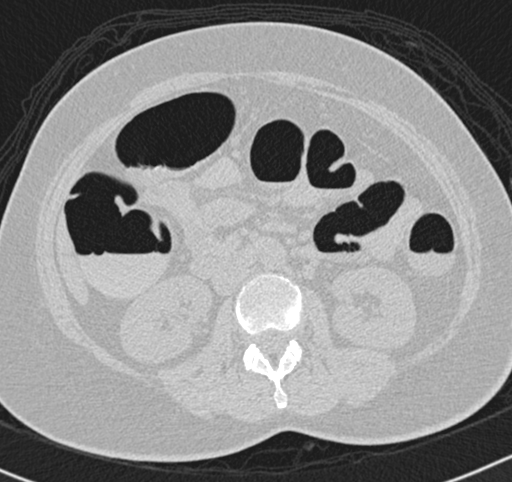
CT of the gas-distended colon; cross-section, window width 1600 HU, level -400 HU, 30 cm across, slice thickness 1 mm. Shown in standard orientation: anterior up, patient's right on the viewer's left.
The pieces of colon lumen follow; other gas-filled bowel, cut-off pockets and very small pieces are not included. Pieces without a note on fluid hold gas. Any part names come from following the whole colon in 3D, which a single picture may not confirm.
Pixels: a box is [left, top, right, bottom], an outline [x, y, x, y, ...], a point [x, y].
The fluid lies against the posterior wall of the bowel, so the patient is supine (lying on the back).
Level: about 6 cm above the top of the iliac crests. Colon lumen: 4 pieces.
| Part | Side | Place | Width | Content |
| --- | --- | --- | --- | --- |
| ascending colon | on the patient's right | outline [90, 173, 107, 176, 134, 190, 136, 198, 130, 204, 120, 194, 113, 197, 122, 217, 132, 210, 142, 211, 149, 217, 148, 228, 158, 242, 163, 240, 161, 224, 169, 234, 163, 271, 149, 287, 129, 298, 101, 291, 77, 258, 80, 253, 69, 232, 65, 205, 81, 194, 71, 190] | 4.5 cm | fluid fills about 35%, not tagged, about 70 HU, up to 28 mm deep, fluid at [77, 251, 167, 298] |
| transverse colon | on the patient's right | [116, 93, 234, 185] | 4.1 cm | 10% of it is fluid, not tagged, about 20 HU, up to 12 mm deep, fluid at [126, 165, 184, 185] |
| transverse colon | near the midline | [251, 120, 302, 187] | 2.9 cm | a little fluid, up to 4 mm deep, fluid at [264, 181, 281, 187] |
| descending colon | on the patient's left | [410, 214, 452, 275] | 2.5 cm | about 40% fluid, not tagged, about 30 HU, up to 16 mm deep, fluid at [410, 249, 452, 275] |